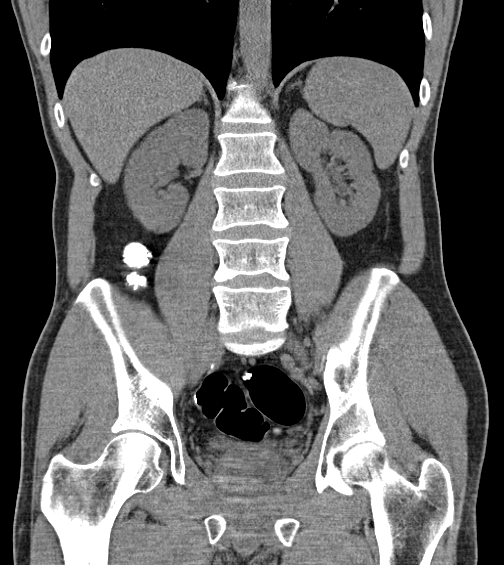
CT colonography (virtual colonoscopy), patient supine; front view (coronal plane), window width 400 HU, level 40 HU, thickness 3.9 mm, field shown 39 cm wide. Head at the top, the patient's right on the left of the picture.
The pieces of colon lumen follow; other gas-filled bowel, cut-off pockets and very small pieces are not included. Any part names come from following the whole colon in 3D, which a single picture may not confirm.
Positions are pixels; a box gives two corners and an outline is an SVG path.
The open lumen of the colon shows in 4 places.
Ascending colon near the cecum, on the patient's right, at x1=125 y1=243 x2=149 y2=266: 1.6 cm wide, fluid-filled, almost no gas, tagged bright, near 1430 HU. Cecum-ascending junction, on the patient's right, at x1=128 y1=272 x2=147 y2=290: 1.4 cm wide, filled with fluid, tagged bright, near 600 HU. Sigmoid colon, near the midline, at outline M212 375H219L225 379L226 384L221 389L223 393L230 386L236 387L241 392L245 406L238 410L240 414H244L248 409H255L261 417L259 426L267 424V429L258 437H242L222 430L217 425V419L225 409V404H222L212 417L205 413L204 408L208 402H198L197 393Z: 1.9 cm wide, gas-filled, no fluid. Sigmoid colon, near the midline, at x1=249 y1=367 x2=303 y2=423: 3.2 cm wide, gas, with bright residue at its wall.